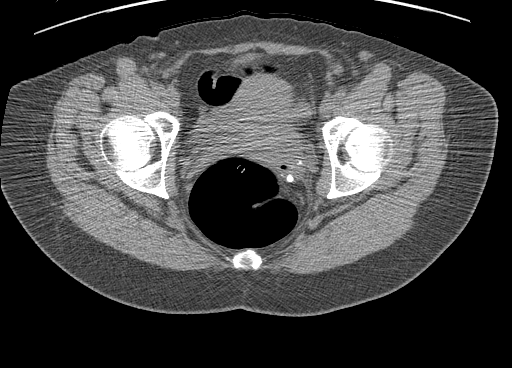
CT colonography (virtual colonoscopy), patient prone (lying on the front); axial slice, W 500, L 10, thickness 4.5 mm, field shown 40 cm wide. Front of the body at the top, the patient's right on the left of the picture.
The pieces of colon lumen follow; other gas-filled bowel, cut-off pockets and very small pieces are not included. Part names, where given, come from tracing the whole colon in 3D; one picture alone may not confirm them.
Pixels: a box is [left, top, right, bottom], an outline [x, y, x, y, ...], a point [x, y].
Height: about 13 cm below the iliac crests. One piece of colon lumen.
| Part | Side | Place | Width | Content |
| --- | --- | --- | --- | --- |
| rectum near the sigmoid colon | across the midline | [189, 159, 295, 247] | 4.7 cm | gas-filled, no fluid |